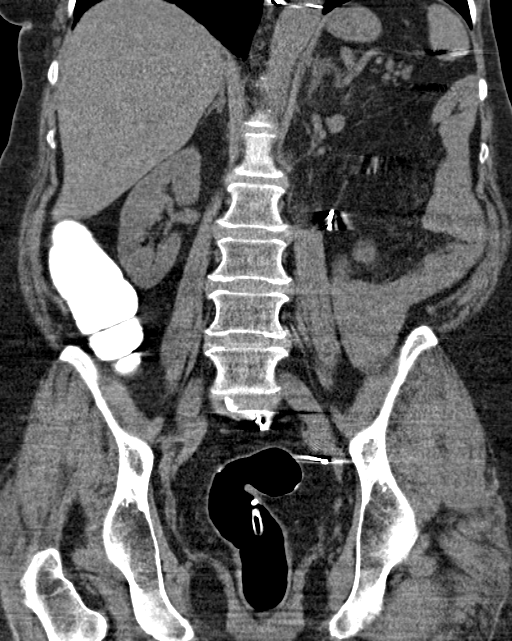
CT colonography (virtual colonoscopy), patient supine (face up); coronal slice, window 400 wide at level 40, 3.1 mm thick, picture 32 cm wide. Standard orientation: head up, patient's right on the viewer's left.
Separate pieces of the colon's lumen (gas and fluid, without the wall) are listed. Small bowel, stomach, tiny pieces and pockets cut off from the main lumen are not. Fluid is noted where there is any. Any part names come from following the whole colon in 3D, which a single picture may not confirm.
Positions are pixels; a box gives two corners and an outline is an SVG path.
The open lumen of the colon shows in 2 places.
Loop of colon, on the patient's right, at outline M63 223L81 226L135 294L134 315L141 338L131 349L136 361L128 370L117 366L120 357L103 360L97 355L90 344L92 335L81 330L68 299L54 282L50 253L56 245L55 230Z: 3.9 cm wide, fluid-filled, almost no gas, tagged (1090 HU). Loop of colon, near the midline, at outline M270 449L280 450L292 459L299 479L291 489L278 494L264 492L249 481L241 484L243 492L251 498L250 534L258 545L267 533L260 507L275 523L281 537L285 563L283 593L276 603L260 605L251 602L245 593L241 548L222 533L213 520L210 505L214 482L220 473L232 463Z: 2.7 cm wide, gas, with bright residue at its wall.